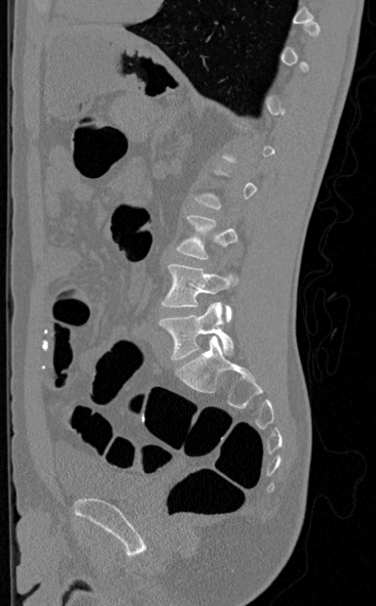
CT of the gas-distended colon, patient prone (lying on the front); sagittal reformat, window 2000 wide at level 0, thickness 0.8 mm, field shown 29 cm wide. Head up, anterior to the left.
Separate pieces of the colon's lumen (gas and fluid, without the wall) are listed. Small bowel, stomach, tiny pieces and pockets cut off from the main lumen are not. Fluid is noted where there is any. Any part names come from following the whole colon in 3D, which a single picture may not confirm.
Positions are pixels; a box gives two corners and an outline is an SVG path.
The plane lies 3 cm left of the midline. The open lumen of the colon shows in 8 places.
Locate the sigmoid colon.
Outline M77 406L89 408L91 410V416L97 413L109 424L111 436L102 453H100L95 446L86 441L82 437V433L72 426V416Z, 2.2 cm wide; x1=106 y1=437 x2=133 y2=467, 1.9 cm wide; x1=130 y1=395 x2=143 y2=412, 0.9 cm wide; x1=143 y1=445 x2=171 y2=472, 1.7 cm wide; sigmoid colon near the rectum, outline M155 387L195 405L188 434L207 407L221 409L230 417L228 428L212 449L199 456H190L185 451L184 441L176 448L148 429L145 412L149 395Z, 3.6 cm wide.
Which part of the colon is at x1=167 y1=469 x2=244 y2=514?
Rectum, 3.3 cm wide.
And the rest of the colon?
Transverse colon, x1=74 y1=127 x2=127 y2=177, 3.3 cm wide.
Rectum, x1=215 y1=423 x2=262 y2=487, 3.2 cm wide.